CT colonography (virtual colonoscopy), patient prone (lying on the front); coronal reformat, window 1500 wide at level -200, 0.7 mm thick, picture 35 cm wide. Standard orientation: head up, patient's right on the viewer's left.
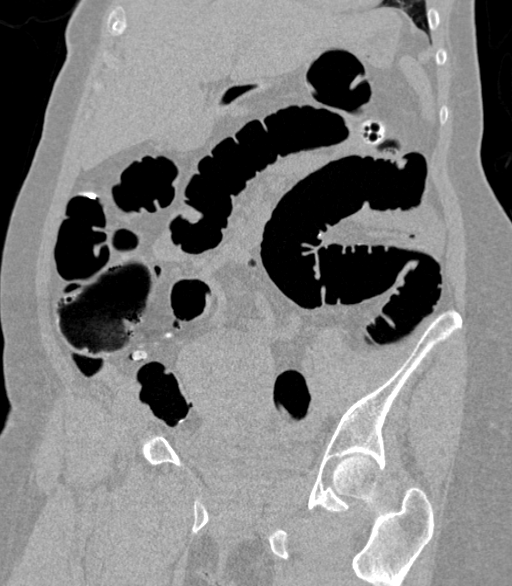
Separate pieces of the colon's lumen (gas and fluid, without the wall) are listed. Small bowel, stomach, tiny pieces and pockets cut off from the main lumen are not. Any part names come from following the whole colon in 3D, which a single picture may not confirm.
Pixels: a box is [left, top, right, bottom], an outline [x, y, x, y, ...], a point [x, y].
10 separate pieces of colon lumen.
1. Colonic loop, on the patient's right: [55, 192, 108, 279]; 2.6 cm wide; under 5% fluid, contrast-tagged, about 980 HU, fluid at [83, 192, 96, 199].
2. Colonic loop, on the patient's right: outline [130, 262, 145, 264, 150, 286, 144, 304, 136, 313, 138, 321, 125, 317, 119, 320, 127, 331, 121, 348, 93, 352, 73, 344, 60, 327, 60, 306, 100, 282, 110, 268]; 3.8 cm wide; a trace of fluid.
3. Colonic loop, on the patient's right: [113, 157, 176, 212]; 2.7 cm wide; filled with gas.
4. Colonic loop, on the patient's right: [114, 229, 136, 248]; 1.3 cm wide; no fluid.
5. Colonic loop, on the patient's right: outline [150, 363, 158, 363, 163, 366, 164, 374, 172, 374, 185, 404, 188, 407, 191, 405, 187, 408, 184, 417, 178, 419, 174, 425, 169, 425, 165, 420, 159, 418, 150, 405, 140, 398, 142, 384, 138, 379, 138, 373, 143, 366]; 2.4 cm wide; no fluid.
6. Colonic loop, across the midline: outline [290, 106, 311, 106, 336, 113, 346, 127, 346, 137, 282, 156, 277, 153, 273, 162, 245, 180, 241, 190, 229, 194, 230, 212, 225, 227, 219, 230, 221, 238, 216, 245, 198, 253, 186, 252, 180, 242, 173, 241, 170, 226, 178, 216, 191, 225, 204, 217, 186, 203, 190, 199, 186, 188, 194, 175, 200, 174, 200, 161, 212, 158, 212, 151, 227, 138, 238, 144, 237, 133, 253, 120, 258, 120, 267, 132, 265, 118]; 3.0 cm wide; gas only.
7. Colonic loop, on the patient's right: [171, 280, 208, 319]; 2.3 cm wide; gas only.
8. Colonic loop, on the patient's left: outline [409, 153, 425, 161, 418, 204, 380, 210, 366, 199, 334, 224, 325, 222, 325, 231, 319, 228, 315, 236, 318, 245, 299, 244, 310, 249, 302, 256, 313, 254, 317, 281, 318, 250, 331, 244, 341, 246, 342, 255, 347, 247, 353, 254, 355, 246, 366, 246, 368, 254, 372, 247, 393, 247, 438, 264, 440, 290, 431, 311, 406, 334, 379, 343, 367, 326, 380, 317, 396, 329, 383, 308, 400, 294, 418, 259, 407, 260, 388, 288, 358, 302, 337, 297, 328, 303, 322, 284, 321, 303, 308, 308, 272, 280, 261, 243, 281, 199, 311, 173, 351, 156, 389, 160, 403, 170]; 3.7 cm wide; gas only.
9. Colonic loop, near the midline: [274, 371, 309, 418]; 2.2 cm wide; no fluid.
10. Colonic loop, on the patient's left: [307, 50, 370, 110]; 2.8 cm wide; filled with gas.